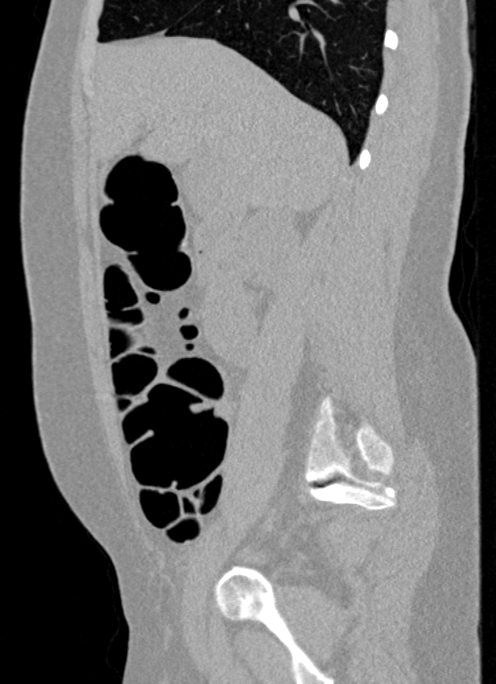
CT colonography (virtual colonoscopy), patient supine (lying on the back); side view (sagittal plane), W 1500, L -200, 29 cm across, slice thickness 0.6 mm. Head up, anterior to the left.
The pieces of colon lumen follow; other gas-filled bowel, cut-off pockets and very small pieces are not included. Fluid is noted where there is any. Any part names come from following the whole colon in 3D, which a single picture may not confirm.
Pixels: a box is [left, top, right, bottom], an outline [x, y, x, y, ...], a point [x, y].
The plane lies 4 cm right of the midline. The open lumen of the colon shows in 4 places.
1. Right colic (hepatic) flexure running into the ascending colon: [100, 156, 190, 290]; 3.7 cm wide.
2. Cecum: [123, 384, 227, 488]; 4.0 cm wide.
3. Cecum near the ascending colon: outline [191, 358, 205, 360, 217, 371, 222, 386, 221, 394, 217, 398, 203, 394, 197, 389, 174, 379, 168, 373, 170, 367, 178, 360]; 1.7 cm wide.
4. Cecum-ascending junction: [181, 326, 196, 338]; 0.8 cm wide.